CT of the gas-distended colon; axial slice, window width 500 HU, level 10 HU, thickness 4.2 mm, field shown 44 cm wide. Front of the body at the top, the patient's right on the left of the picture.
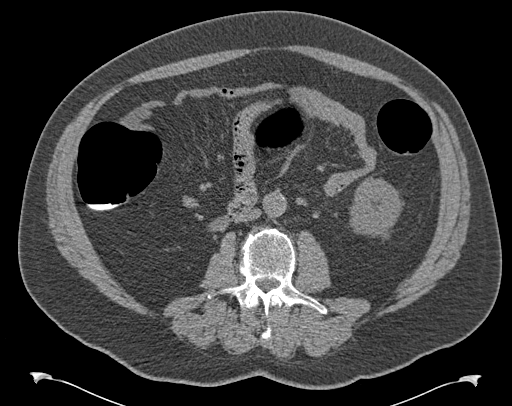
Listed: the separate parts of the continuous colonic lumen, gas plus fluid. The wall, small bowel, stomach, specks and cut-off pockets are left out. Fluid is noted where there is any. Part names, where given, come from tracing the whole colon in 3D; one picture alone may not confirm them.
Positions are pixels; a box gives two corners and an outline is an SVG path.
The fluid lies against the posterior wall of the bowel, so the patient is supine.
The slice lies about 5 cm above the top of the iliac crests. 3 separate pieces of colon lumen.
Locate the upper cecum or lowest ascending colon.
On the patient's right, x1=78 y1=123 x2=160 y2=209, 5.7 cm wide, under 5% fluid, contrast-tagged, about 350 HU, up to 7 mm deep, fluid at x1=87 y1=202 x2=117 y2=209.
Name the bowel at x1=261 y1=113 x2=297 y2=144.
Sigmoid colon, 2.3 cm wide.
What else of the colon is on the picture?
Descending colon, on the patient's left, x1=378 y1=100 x2=430 y2=151, 4.0 cm wide.